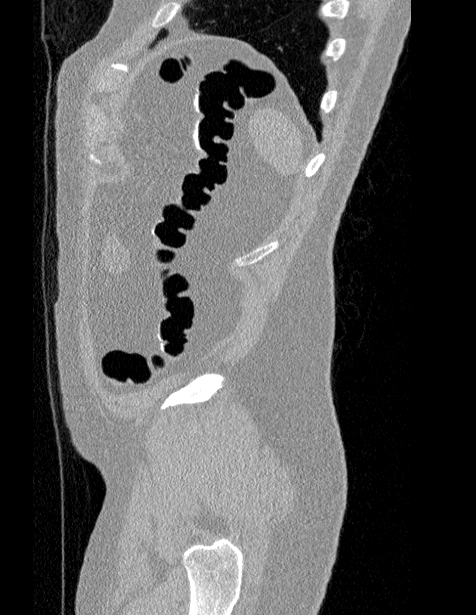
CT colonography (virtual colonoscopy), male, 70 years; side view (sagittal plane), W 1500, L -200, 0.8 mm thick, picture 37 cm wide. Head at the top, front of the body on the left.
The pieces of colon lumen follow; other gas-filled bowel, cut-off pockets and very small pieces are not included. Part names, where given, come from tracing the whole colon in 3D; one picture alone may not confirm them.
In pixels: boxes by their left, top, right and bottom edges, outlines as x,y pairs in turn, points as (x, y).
Position: prone, as the fluid layers on the front side.
The plane lies 14 cm left of the midline. Colon lumen: 6 pieces.
1. Sigmoid-descending junction: (l=102, t=351, r=149, b=382); 2.1 cm wide; no fluid.
2. Descending colon: outline (170,205,184,211,193,219,190,228,182,226,177,227,177,231,184,234,183,244,177,247,164,244,155,232,156,226,165,221,163,214,164,209,167,206,169,208); 1.5 cm wide; gas only.
3. Descending colon: (l=158, t=251, r=173, b=261); 0.7 cm wide; gas-filled, no fluid.
4. Splenic flexure: (l=160, t=58, r=182, b=81); 1.5 cm wide; filled with gas.
5. Descending colon: outline (174,274,182,276,187,282,186,289,179,291,176,296,180,299,187,297,192,303,193,309,190,326,184,327,181,332,186,341,182,344,181,351,175,355,165,350,165,346,170,343,163,339,161,332,163,320,171,316,171,312,166,307,168,298,167,293,164,294,163,282); 1.7 cm wide; gas, with bright residue at its wall.
6. Descending colon: outline (231,60,251,71,269,74,274,85,261,96,248,96,239,85,243,104,237,108,227,99,222,101,222,107,233,117,223,119,232,124,232,134,227,139,215,134,211,140,227,148,226,161,218,161,225,166,225,180,214,182,210,190,205,185,202,187,209,200,200,204,199,209,186,208,182,201,185,177,199,175,202,170,199,162,209,157,205,150,198,150,193,137,196,122,205,117,196,111,195,95,202,93,197,88,213,72,226,74,224,67); 2.2 cm wide; about 5% fluid, tagged bright, near 610 HU, fluid at (l=194, t=93, r=201, b=113) and (l=193, t=121, r=205, b=151).